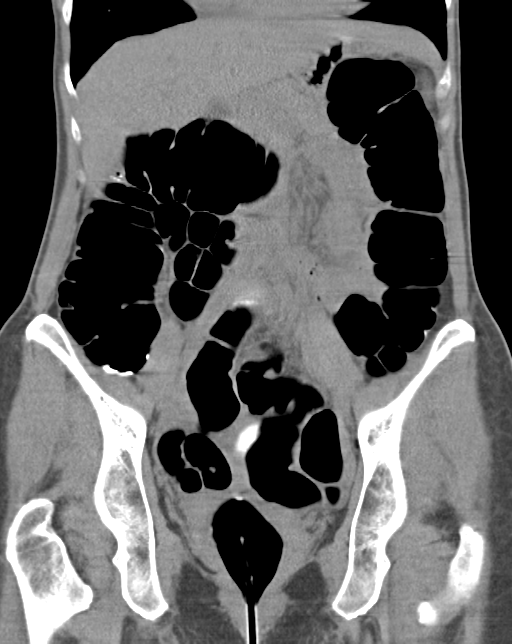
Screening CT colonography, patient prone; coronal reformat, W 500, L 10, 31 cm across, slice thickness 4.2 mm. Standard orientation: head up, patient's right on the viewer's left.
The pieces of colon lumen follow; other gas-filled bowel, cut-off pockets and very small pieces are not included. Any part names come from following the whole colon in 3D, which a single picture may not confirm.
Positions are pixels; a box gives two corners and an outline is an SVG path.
13 separate pieces of colon lumen.
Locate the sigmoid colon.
On the patient's right, x1=187 y1=341 x2=238 y2=427, 2.4 cm wide, no fluid; near the midline, x1=213 y1=313 x2=244 y2=340, 1.4 cm wide, gas-filled, no fluid; near the midline, outline M258 371H260L258 373L260 377L269 383H284L288 385L289 395L281 407L276 402H270L263 409L252 412L249 403L242 399L238 376L250 375Z, 1.7 cm wide, no fluid; near the midline, outline M273 428H282L290 435L285 447L286 471L296 473L312 483L317 492L313 499L301 504H286L263 496L254 486L250 453Z, 2.2 cm wide, gas-filled, no fluid; on the patient's left, x1=301 y1=410 x2=340 y2=481, 2.3 cm wide, filled with gas.
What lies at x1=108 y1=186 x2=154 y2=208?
Ascending colon near the right colic (hepatic) flexure, 0.8 cm wide, filled with gas.
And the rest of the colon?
Stretch from the ascending colon to the cecum, on the patient's right, x1=60 y1=202 x2=161 y2=369, 4.2 cm wide, gas-filled; some tagged residue lies along the wall.
Transverse colon running into the right colic (hepatic) flexure, near the midline, outline M196 120L202 122L198 134L201 139L211 125L221 122L253 142L252 165L259 149L263 152L262 173L267 164L274 167L267 185L256 195L241 198L230 210L213 211L189 205L193 191L190 185L182 201L175 196L176 186L169 183L166 188L170 198L160 200L145 168L140 169V175L147 188L129 180L127 171L135 166L130 153L133 144L145 139L149 142L159 132H172L166 147L169 154L177 146L179 132Z, 4.0 cm wide, no fluid.
Rectum, near the midline, outline M229 503L248 505L269 525L280 542L273 573L259 594L255 591L254 562L241 521L238 543L243 588L230 573L220 551L215 522Z, 1.9 cm wide, no fluid.
Left colic (splenic) flexure running into the transverse colon, on the patient's left, outline M352 60L397 62L410 72L412 86L381 104L373 114L377 117L416 92L434 132L436 170L442 192L439 210L394 205L392 198L384 200L369 173L374 164L366 158V151H375L378 144L362 145L368 131L357 141L345 138L341 129L349 122L337 124L331 118L330 105L352 101L339 94L330 98L328 94L338 67Z, 3.8 cm wide, no fluid.
Descending colon near the sigmoid colon, on the patient's left, x1=337 y1=291 x2=434 y2=354, 2.6 cm wide, no fluid.
Transverse colon, on the patient's left, x1=369 y1=212 x2=445 y2=283, 3.3 cm wide, no fluid.
Transverse colon, on the patient's left, x1=380 y1=350 x2=404 y2=367, 1.0 cm wide, no fluid.